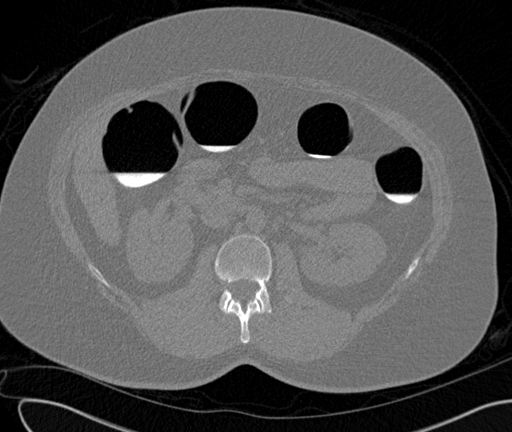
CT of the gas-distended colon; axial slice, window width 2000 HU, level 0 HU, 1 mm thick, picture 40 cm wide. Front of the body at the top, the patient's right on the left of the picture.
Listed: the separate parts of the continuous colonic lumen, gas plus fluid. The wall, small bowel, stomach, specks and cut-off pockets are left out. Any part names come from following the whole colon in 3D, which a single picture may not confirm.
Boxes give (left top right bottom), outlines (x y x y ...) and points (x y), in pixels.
The fluid lies against the posterior wall of the bowel, so the patient is supine.
Level: about 10 cm above the iliac crests. Colon lumen: 4 pieces.
Ascending colon, on the patient's right, at (103 101 182 186): 5.5 cm wide, 10% of it is fluid, tagged bright, near 1260 HU, up to 12 mm deep, fluid at (112 171 164 186). Transverse colon, near the midline, at (185 82 256 150): 5.0 cm wide, fluid fills about 5%, tagged bright, near 920 HU, up to 5 mm deep, fluid at (201 145 234 150). Transverse colon, on the patient's left, at (298 103 350 158): 3.9 cm wide, under 5% fluid, contrast-tagged, about 1100 HU, up to 4 mm deep, fluid at (311 154 326 158). Descending colon, on the patient's left, at (376 147 421 203): 3.4 cm wide, 15% of it is fluid, contrast-tagged, about 1030 HU, up to 9 mm deep, fluid at (386 192 416 203).